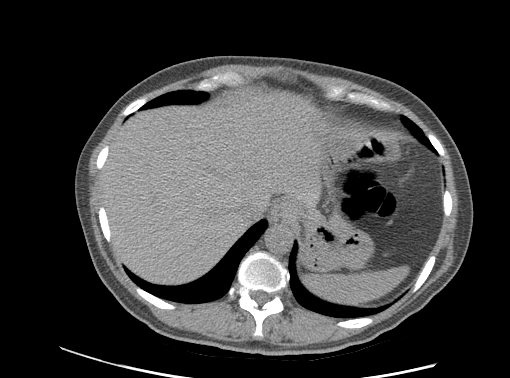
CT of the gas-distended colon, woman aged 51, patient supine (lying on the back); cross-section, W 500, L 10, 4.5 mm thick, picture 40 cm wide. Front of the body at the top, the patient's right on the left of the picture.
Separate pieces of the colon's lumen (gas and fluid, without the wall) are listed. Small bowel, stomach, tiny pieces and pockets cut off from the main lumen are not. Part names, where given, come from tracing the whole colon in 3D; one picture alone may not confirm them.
Boxes give (left top right bottom), outlines (x y x y ...) and points (x y), in pixels.
Level: about 19 cm above the iliac crests. 2 separate pieces of colon lumen.
1. Colonic loop, on the patient's left: outline (376 188 383 190 384 194 375 209 373 210 363 200 363 196); 1.2 cm wide; filled with gas.
2. Colonic loop, on the patient's left: (380 199 392 213); 0.7 cm wide; gas-filled, no fluid.